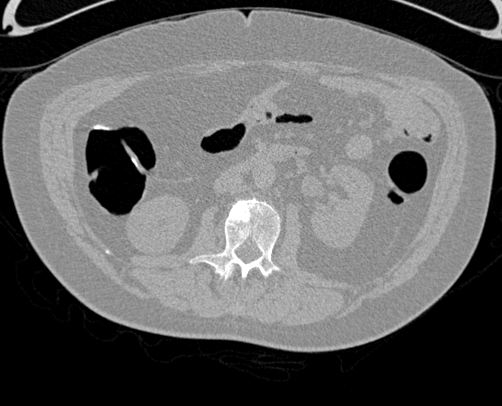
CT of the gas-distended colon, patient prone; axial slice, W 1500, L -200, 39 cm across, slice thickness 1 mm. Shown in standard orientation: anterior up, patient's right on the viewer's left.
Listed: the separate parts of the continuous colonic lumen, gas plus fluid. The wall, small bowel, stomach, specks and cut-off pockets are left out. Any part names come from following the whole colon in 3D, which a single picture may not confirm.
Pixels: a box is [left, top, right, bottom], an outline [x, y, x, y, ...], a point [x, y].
Level: about 7 cm above the iliac crests. 3 separate pieces of colon lumen.
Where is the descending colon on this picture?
On the patient's left, [388, 192, 402, 203], 0.6 cm wide, filled with gas; on the patient's left, [389, 152, 426, 192], 2.8 cm wide, gas only.
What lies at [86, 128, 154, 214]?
Ascending colon, 3.6 cm wide, gas, with bright residue at its wall.